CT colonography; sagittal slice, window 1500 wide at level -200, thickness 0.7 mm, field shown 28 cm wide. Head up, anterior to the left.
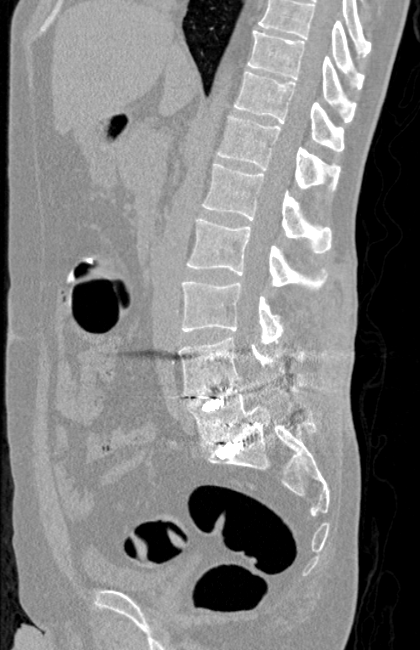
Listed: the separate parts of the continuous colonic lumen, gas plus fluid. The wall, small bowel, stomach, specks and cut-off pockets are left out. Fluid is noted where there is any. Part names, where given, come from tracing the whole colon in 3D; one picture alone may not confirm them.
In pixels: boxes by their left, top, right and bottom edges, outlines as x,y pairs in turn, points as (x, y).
Patient prone (face down): fluid settles along the anterior wall.
The plane lies in the midline. 5 separate pieces of colon lumen.
1. Transverse colon: outline (80,264,89,266,84,274,74,278,74,286,106,279,112,283,116,295,118,282,122,283,127,294,126,305,117,299,117,319,107,331,87,331,75,319,73,309,69,308,70,288,67,277); 3.0 cm wide; 10% of it is fluid, tagged (250 HU), up to 6 mm deep, fluid at (l=67, t=271, r=75, b=304).
2. Sigmoid colon: (l=125, t=539, r=135, b=557); 0.6 cm wide.
3. Sigmoid colon: outline (158,521,171,522,185,536,185,540,169,526,166,527,165,531,169,542,173,547,180,550,180,552,159,563,148,558,148,543,135,532,137,527,146,522); 1.6 cm wide.
4. Rectum near the sigmoid colon: outline (201,486,241,493,272,511,291,533,295,547,292,562,272,574,257,568,254,555,228,547,223,535,225,510,217,516,211,530,200,529,190,513,189,501); 3.2 cm wide.
5. Rectum: (l=193, t=565, r=266, b=610); 3.0 cm wide.